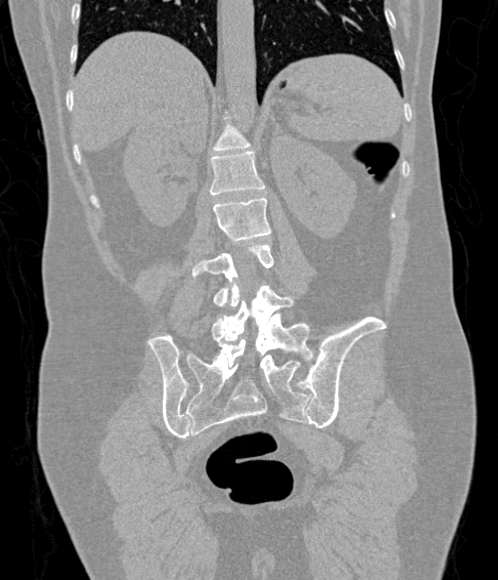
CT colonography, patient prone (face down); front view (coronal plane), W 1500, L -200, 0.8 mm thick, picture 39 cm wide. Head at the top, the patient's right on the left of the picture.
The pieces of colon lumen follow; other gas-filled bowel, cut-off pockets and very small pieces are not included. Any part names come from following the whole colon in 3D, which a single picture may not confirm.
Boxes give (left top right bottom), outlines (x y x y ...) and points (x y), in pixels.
Colon lumen: 2 pieces.
1. Rectum near the sigmoid colon, across the midline: (206 432 292 503); 3.3 cm wide; filled with gas.
2. Descending colon, on the patient's left: outline (367 142 389 143 398 153 395 162 381 180 375 178 375 173 369 173 368 171 372 167 370 165 367 166 356 156 356 151 362 144); 2.2 cm wide; no fluid.